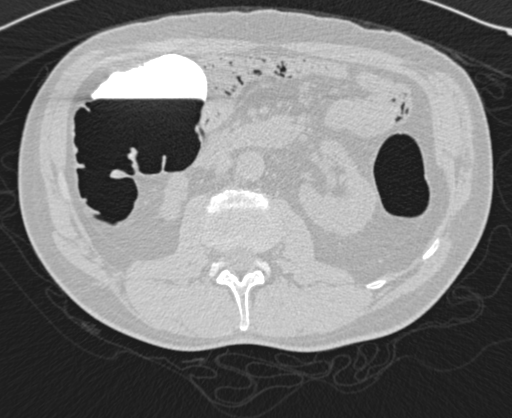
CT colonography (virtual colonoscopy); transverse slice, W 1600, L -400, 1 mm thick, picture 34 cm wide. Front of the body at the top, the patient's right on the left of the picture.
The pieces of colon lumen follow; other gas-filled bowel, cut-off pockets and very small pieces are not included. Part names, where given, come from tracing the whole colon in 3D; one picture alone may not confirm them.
In pixels: boxes by their left, top, right and bottom edges, outlines as x,y pairs in turn, points as (x, y).
Patient prone: fluid settles along the anterior wall.
Height: about 7 cm above the iliac crests. 2 separate pieces of colon lumen.
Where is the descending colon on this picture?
On the patient's left, (l=374, t=135, r=428, b=216), 3.2 cm wide, no fluid.
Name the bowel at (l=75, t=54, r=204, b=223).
Stretch from the ascending colon to the cecum, 5.7 cm wide, about 25% fluid, tagged (930 HU), up to 32 mm deep, fluid at (l=93, t=54, r=204, b=101).
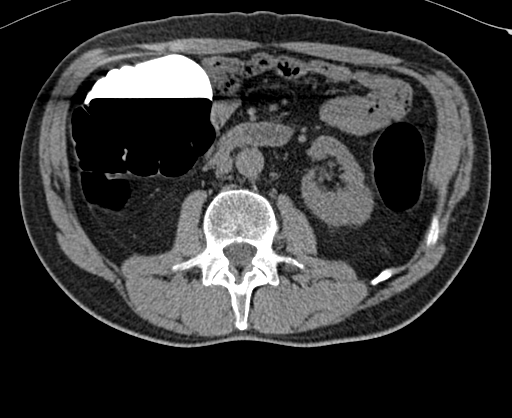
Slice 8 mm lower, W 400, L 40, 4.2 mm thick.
The open lumen of the colon shows in 3 places.
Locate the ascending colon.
Stretch from the ascending colon to the cecum, on the patient's right, (l=73, t=55, r=213, b=175), 6.1 cm wide, about 30% fluid, tagged (920 HU), up to 30 mm deep, fluid at (l=89, t=55, r=209, b=100); on the patient's right, (l=83, t=174, r=125, b=204), 1.6 cm wide, gas only.
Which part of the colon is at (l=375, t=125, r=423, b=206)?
Descending colon, 3.1 cm wide, filled with gas.
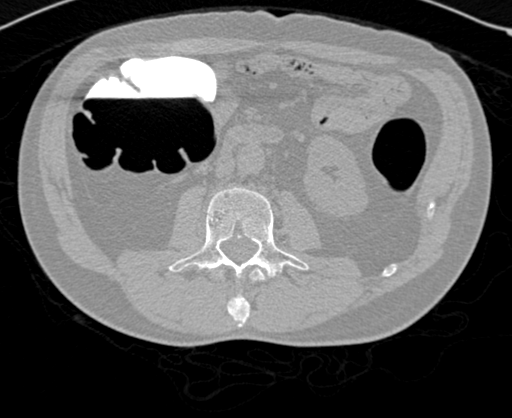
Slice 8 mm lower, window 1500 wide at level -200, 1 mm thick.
2 separate pieces of colon lumen.
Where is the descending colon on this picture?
On the patient's left, (l=373, t=119, r=424, b=189), 3.4 cm wide, filled with gas.
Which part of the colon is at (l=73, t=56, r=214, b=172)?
Stretch from the ascending colon to the cecum, 6.0 cm wide, about 35% fluid, tagged (950 HU), up to 30 mm deep, fluid at (l=87, t=56, r=213, b=100).